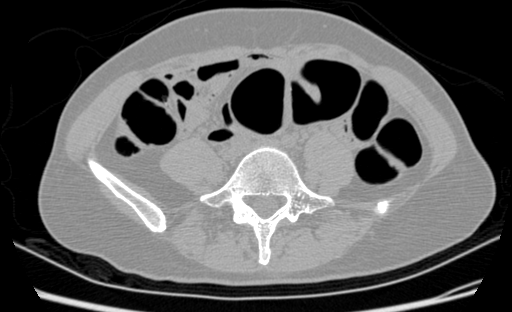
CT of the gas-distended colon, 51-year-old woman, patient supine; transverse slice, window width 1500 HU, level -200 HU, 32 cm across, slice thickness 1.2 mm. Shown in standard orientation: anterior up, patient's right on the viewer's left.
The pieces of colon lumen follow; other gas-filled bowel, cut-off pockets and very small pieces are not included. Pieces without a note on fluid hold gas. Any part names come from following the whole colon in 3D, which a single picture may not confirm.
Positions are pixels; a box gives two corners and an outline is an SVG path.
Height: about 1 cm below the top of the iliac crests. 8 separate pieces of colon lumen.
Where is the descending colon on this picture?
On the patient's left, x1=356 y1=148 x2=396 y2=182, 1.8 cm wide.
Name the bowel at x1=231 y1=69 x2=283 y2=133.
Sigmoid colon, 3.2 cm wide.
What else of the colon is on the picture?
Ascending colon, on the patient's right, x1=116 y1=138 x2=137 y2=155, 0.9 cm wide.
Ascending colon, on the patient's right, outline M135 92L140 94L144 100L163 109L174 123L175 131L170 140L159 144L147 143L131 129L127 119L122 116V112L127 99Z, 2.2 cm wide.
Ascending colon, on the patient's right, x1=140 y1=79 x2=167 y2=100, 1.0 cm wide.
Sigmoid colon, on the patient's left, x1=292 y1=60 x2=359 y2=123, 2.5 cm wide.
Sigmoid colon near the descending colon, on the patient's left, outline M370 81L382 88L387 104L385 113L378 121L374 131L369 137L361 139L354 132L352 116L359 104L364 87Z, 1.7 cm wide.
Junction of the sigmoid and descending colon, on the patient's left, outline M396 119L404 120L410 124L420 145V156L411 165H407L377 140L384 126Z, 2.1 cm wide.